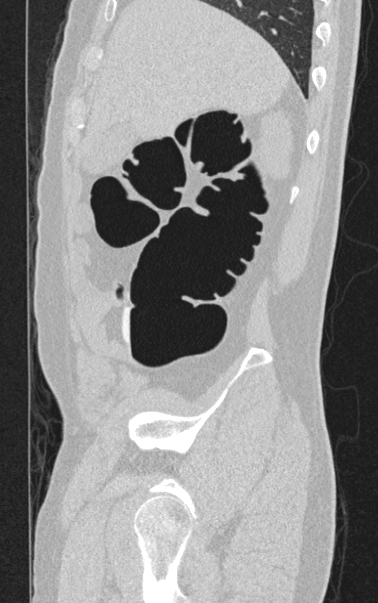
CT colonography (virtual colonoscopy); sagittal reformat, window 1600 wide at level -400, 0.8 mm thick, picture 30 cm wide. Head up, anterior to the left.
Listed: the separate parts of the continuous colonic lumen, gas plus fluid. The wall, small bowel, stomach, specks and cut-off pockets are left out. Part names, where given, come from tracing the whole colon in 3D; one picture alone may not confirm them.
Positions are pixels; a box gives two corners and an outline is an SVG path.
Position: prone (face down), as the fluid layers on the anterior side.
The plane lies 9 cm right of the midline. The open lumen of the colon shows in 5 places.
Transverse colon at outline M103 177L116 179L124 189L128 201L139 202L157 214V225L140 240L117 247L107 243L98 232L91 205V191L94 183Z: 3.6 cm wide, gas only. Transverse colon at x1=123 y1=137 x2=185 y2=209: 3.5 cm wide, gas only. Stretch from the ascending colon to the cecum at outline M249 165L267 204L262 213L248 212L261 223L251 259L239 258L245 265L239 274L225 270L234 278L225 294L180 296L194 308H222L221 338L208 350L147 366L129 351L123 334L124 311L136 306L131 282L144 248L181 208L207 217L210 211L197 203L203 188L220 191L212 182L217 178L243 180L246 174L239 171Z: 5.8 cm wide, under 5% fluid, contrast-tagged, about 320 HU, up to 8 mm deep, fluid at x1=123 y1=308 x2=132 y2=346. Right colic (hepatic) flexure at outline M190 119L192 120L187 132L184 145L179 142L175 136V132L182 123Z: 0.9 cm wide, no fluid. Right colic (hepatic) flexure at x1=191 y1=111 x2=250 y2=175: 3.7 cm wide, filled with gas.